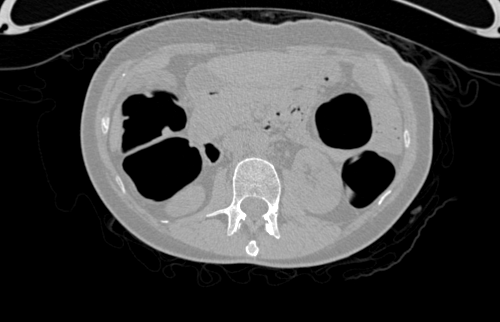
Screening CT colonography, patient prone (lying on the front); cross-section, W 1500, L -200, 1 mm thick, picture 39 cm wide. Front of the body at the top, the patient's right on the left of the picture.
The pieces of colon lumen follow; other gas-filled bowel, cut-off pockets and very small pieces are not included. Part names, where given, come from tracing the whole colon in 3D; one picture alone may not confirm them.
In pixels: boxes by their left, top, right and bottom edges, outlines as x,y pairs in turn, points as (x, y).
The slice lies about 9 cm above the iliac crests. 4 separate pieces of colon lumen.
| Part | Side | Place | Width | Content |
| --- | --- | --- | --- | --- |
| transverse colon running into the right colic (hepatic) flexure | on the patient's right | (l=122, t=92, r=185, b=151) | 2.9 cm | gas only |
| right colic (hepatic) flexure running into the ascending colon | on the patient's right | (l=123, t=138, r=201, b=200) | 4.1 cm | no fluid |
| transverse colon | on the patient's left | (l=316, t=94, r=371, b=148) | 4.0 cm | no fluid |
| descending colon | on the patient's left | outline (365,151,374,152,387,160,394,169,394,175,388,185,368,204,357,207,351,203,356,194,343,180,342,172,347,160,349,159,348,163,351,164,357,161) | 3.1 cm | filled with gas |